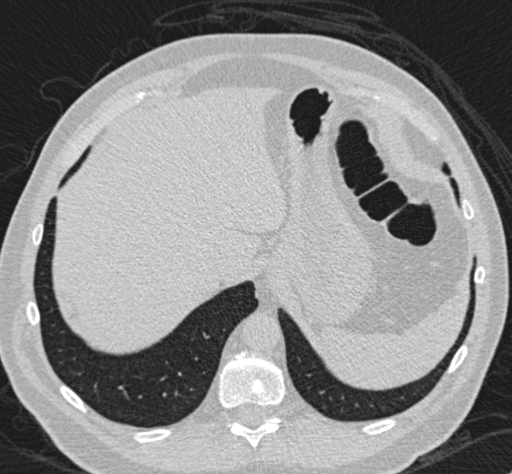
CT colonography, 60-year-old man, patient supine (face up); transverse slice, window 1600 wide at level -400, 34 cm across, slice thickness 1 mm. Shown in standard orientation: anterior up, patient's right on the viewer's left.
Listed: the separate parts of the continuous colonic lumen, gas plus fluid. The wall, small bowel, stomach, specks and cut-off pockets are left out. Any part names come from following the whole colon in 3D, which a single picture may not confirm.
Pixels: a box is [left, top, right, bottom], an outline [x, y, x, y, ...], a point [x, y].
The slice lies about 18 cm above the top of the iliac crests. 3 separate pieces of colon lumen.
Colon, on the patient's left, at outline [349, 121, 361, 124, 367, 141, 375, 151, 374, 156, 381, 163, 382, 168, 379, 173, 386, 175, 384, 179, 358, 195, 355, 193, 355, 188, 350, 187, 345, 180, 345, 167, 341, 166, 337, 151, 341, 126]: 2.3 cm wide, no fluid. Colon, on the patient's left, at outline [387, 182, 395, 183, 405, 196, 406, 201, 385, 217, 377, 220, 372, 218, 360, 205, 360, 199]: 1.8 cm wide, gas only. Colon, on the patient's left, at [388, 204, 435, 244]: 2.3 cm wide, gas only.
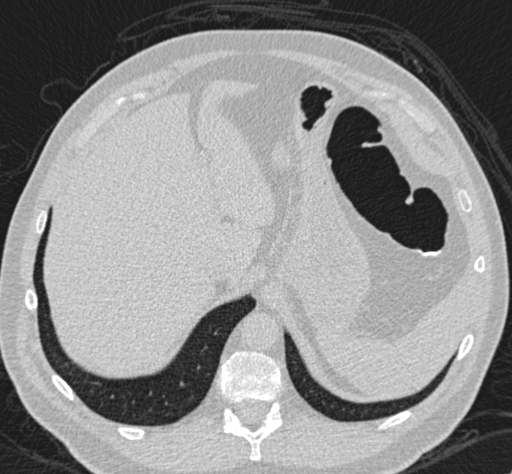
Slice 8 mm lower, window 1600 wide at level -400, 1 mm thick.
Colon lumen: one piece.
Colon, on the patient's left, at outline [351, 107, 362, 108, 377, 120, 380, 140, 363, 141, 360, 147, 384, 146, 388, 150, 409, 188, 404, 203, 413, 203, 414, 192, 421, 188, 429, 189, 440, 201, 446, 222, 443, 243, 438, 249, 424, 251, 402, 244, 362, 215, 342, 189, 327, 147, 337, 117]: 3.8 cm wide, gas-filled; some tagged residue lies along the wall.
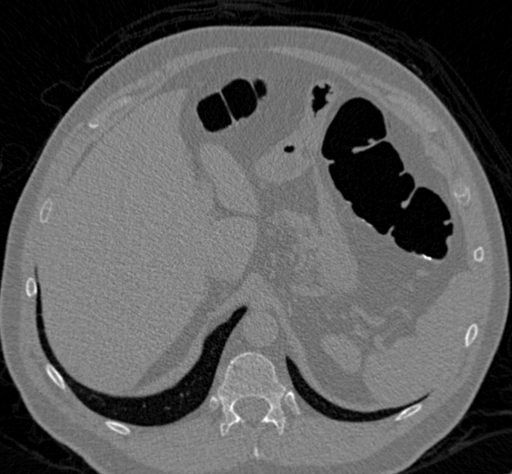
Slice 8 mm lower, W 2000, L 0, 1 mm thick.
The open lumen of the colon shows in 4 places.
Colon, on the patient's right, at [197, 94, 230, 130]: 1.8 cm wide, filled with gas. Colon, near the midline, at [222, 80, 255, 119]: 1.9 cm wide, gas-filled, no fluid. Colon, near the midline, at [255, 81, 265, 96]: 0.6 cm wide, gas only. Colon, on the patient's left, at outline [355, 98, 368, 101, 380, 112, 385, 134, 377, 139, 369, 137, 368, 144, 355, 145, 350, 151, 363, 152, 381, 142, 391, 145, 402, 164, 398, 175, 406, 173, 413, 181, 408, 196, 399, 203, 402, 209, 409, 205, 418, 188, 438, 196, 449, 214, 442, 224, 452, 225, 444, 240, 446, 251, 442, 257, 403, 248, 392, 235, 393, 224, 385, 233, 379, 232, 354, 211, 353, 203, 337, 188, 329, 170, 335, 161, 324, 156, 322, 147, 340, 108]: 3.8 cm wide, gas-filled; some tagged residue lies along the wall.